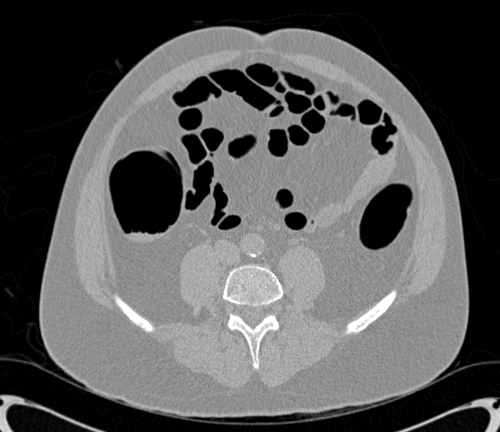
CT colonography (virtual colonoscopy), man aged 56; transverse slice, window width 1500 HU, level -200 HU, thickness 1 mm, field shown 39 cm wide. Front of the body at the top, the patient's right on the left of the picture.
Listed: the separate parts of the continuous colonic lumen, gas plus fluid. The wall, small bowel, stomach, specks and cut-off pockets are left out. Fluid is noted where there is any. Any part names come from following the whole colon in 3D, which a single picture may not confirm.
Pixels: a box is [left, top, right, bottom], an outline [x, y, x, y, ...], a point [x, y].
The fluid lies against the posterior wall of the bowel, so the patient is supine (face up).
The slice lies at the iliac crests. Colon lumen: 3 pieces.
1. Upper cecum or lowest ascending colon, on the patient's right: [110, 151, 181, 242]; 5.5 cm wide; about 5% fluid, untagged (40 HU), up to 9 mm deep, fluid at [126, 231, 161, 242].
2. Sigmoid colon, near the midline: [229, 135, 254, 156]; 1.3 cm wide.
3. Descending colon near the sigmoid colon, on the patient's left: [360, 184, 411, 248]; 3.1 cm wide.
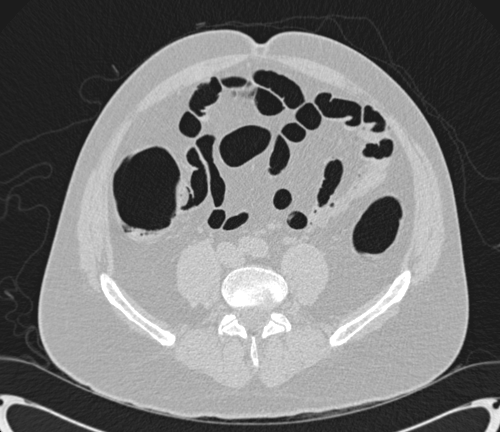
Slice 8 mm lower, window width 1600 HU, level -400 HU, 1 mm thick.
3 separate pieces of colon lumen.
1. Cecum, on the patient's right: [114, 147, 179, 229]; 4.8 cm wide.
2. Sigmoid colon, near the midline: [220, 126, 269, 166]; 2.5 cm wide.
3. Junction of the sigmoid and descending colon, on the patient's left: [353, 197, 401, 252]; 3.0 cm wide.
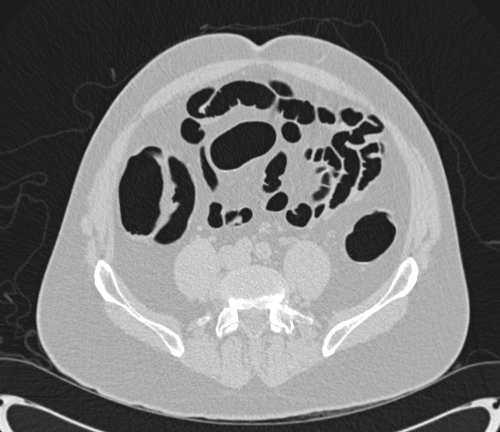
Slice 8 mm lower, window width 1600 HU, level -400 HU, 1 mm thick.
4 separate pieces of colon lumen.
1. Cecum, on the patient's right: [119, 147, 162, 234]; 3.3 cm wide.
2. Cecum, on the patient's right: outline [171, 157, 175, 158, 186, 169, 193, 185, 194, 195, 192, 209, 187, 217, 183, 231, 174, 240, 163, 243, 155, 239, 156, 235, 167, 224, 180, 205, 178, 201, 173, 201, 177, 184, 172, 179, 169, 165]; 1.4 cm wide.
3. Sigmoid colon, near the midline: [211, 122, 275, 168]; 2.8 cm wide.
4. Junction of the sigmoid and descending colon, on the patient's left: [346, 212, 394, 260]; 3.0 cm wide.